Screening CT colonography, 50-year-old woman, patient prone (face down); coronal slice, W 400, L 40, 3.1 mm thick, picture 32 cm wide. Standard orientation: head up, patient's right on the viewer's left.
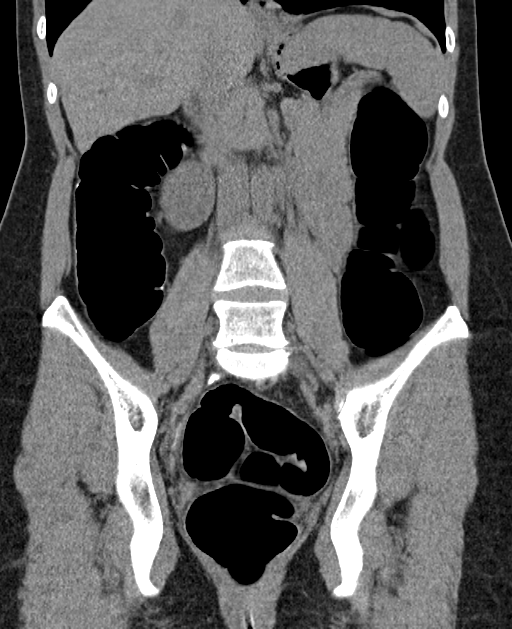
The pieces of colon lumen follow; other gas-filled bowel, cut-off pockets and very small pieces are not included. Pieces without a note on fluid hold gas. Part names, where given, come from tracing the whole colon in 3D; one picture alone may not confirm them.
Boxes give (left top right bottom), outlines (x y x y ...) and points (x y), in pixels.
The open lumen of the colon shows in 8 places.
| Part | Side | Place | Width |
| --- | --- | --- | --- |
| right colic (hepatic) flexure running into the ascending colon | on the patient's right | (77 123 179 336) | 5.0 cm |
| sigmoid colon near the rectum | across the midline | outline (230 386 279 407 316 434 327 459 326 476 317 489 304 493 282 484 283 467 307 476 306 456 299 456 297 448 276 451 254 442 243 419 245 407 241 401 235 401 226 415 239 426 242 442 225 471 214 477 199 477 188 471 184 451 190 418 203 408 203 399 209 392) | 3.3 cm |
| rectum | near the midline | (187 486 295 578) | 4.5 cm |
| sigmoid colon | near the midline | (242 454 277 480) | 1.5 cm |
| descending colon near the sigmoid colon | on the patient's left | (342 269 420 351) | 4.5 cm |
| descending colon | on the patient's left | (350 251 389 266) | 0.9 cm |
| descending colon near the left colic (splenic) flexure | on the patient's left | (352 91 425 250) | 4.5 cm |
| transverse colon | on the patient's left | (404 220 430 262) | 1.6 cm |